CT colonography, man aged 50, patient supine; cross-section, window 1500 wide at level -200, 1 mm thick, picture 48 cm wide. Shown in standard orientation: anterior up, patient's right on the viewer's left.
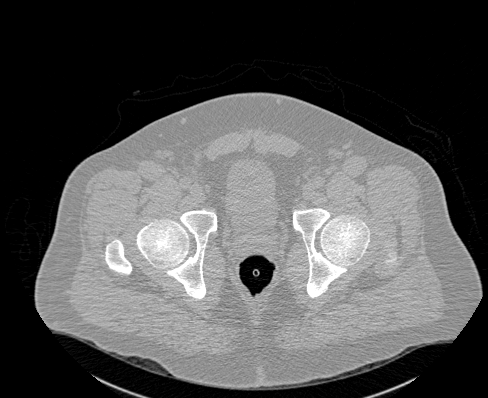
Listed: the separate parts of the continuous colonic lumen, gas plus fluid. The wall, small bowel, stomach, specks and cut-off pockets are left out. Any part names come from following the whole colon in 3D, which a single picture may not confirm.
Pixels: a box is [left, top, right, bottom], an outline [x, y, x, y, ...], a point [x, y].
Height: about 16 cm below the top of the iliac crests. The open lumen of the colon shows in one place.
1. Rectum, near the midline: outline [253, 256, 263, 257, 269, 263, 271, 263, 274, 268, 268, 283, 263, 286, 259, 292, 255, 292, 254, 294, 251, 293, 249, 288, 244, 284, 240, 277, 240, 264, 247, 258]; 3.1 cm wide; filled with gas.